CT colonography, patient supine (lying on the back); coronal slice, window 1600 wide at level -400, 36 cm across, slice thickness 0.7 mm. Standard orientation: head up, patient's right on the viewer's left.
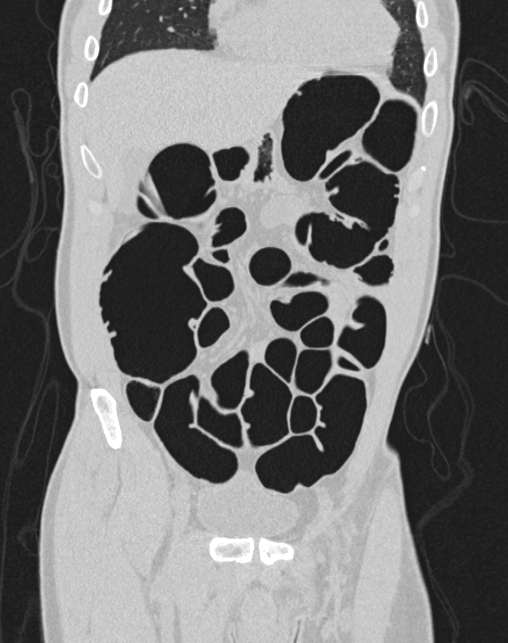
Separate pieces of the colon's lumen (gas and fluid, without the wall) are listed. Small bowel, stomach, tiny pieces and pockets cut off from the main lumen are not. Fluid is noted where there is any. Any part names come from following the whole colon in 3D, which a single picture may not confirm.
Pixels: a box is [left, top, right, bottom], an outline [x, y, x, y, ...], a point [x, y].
The open lumen of the colon shows in 11 places.
1. Cecum, on the patient's right: [100, 223, 206, 383]; 6.3 cm wide.
2. Hepatic flexure, on the patient's right: [138, 197, 155, 218]; 0.6 cm wide.
3. Hepatic flexure, on the patient's right: [149, 143, 215, 218]; 4.0 cm wide.
4. Sigmoid colon, near the midline: [241, 363, 291, 445]; 2.8 cm wide.
5. Sigmoid colon near the descending colon, on the patient's left: outline [338, 374, 358, 379, 364, 387, 365, 409, 351, 452, 336, 470, 308, 486, 298, 482, 287, 492, 266, 487, 257, 474, 256, 463, 272, 448, 291, 437, 308, 435, 317, 449, 324, 451, 315, 433, 317, 427, 326, 427, 320, 419, 323, 406, 316, 396]; 3.2 cm wide.
6. Transverse colon, on the patient's left: outline [343, 75, 361, 76, 369, 81, 378, 92, 377, 103, 368, 120, 351, 136, 325, 150, 324, 161, 311, 178, 296, 179, 287, 171, 282, 153, 284, 109, 294, 94, 302, 95, 299, 89, 307, 82]; 4.5 cm wide.
7. Transverse colon, on the patient's left: outline [362, 162, 395, 176, 397, 182, 393, 186, 398, 191, 393, 197, 397, 202, 392, 223, 371, 251, 362, 260, 339, 268, 317, 260, 310, 252, 310, 222, 303, 244, 297, 237, 296, 226, 305, 215, 323, 213, 347, 229, 351, 230, 356, 223, 368, 230, 365, 221, 332, 204, 330, 197, 337, 194, 339, 186, 326, 187, 344, 167]; 3.6 cm wide.
8. Transverse colon, on the patient's left: [320, 151, 349, 178]; 0.6 cm wide.
9. Descending colon near the sigmoid colon, on the patient's left: outline [363, 297, 375, 299, 382, 306, 385, 316, 383, 347, 376, 362, 368, 368, 338, 344, 345, 328, 358, 330, 365, 326, 364, 322, 353, 318, 353, 313, 360, 303, 359, 299]; 2.3 cm wide.
10. Sigmoid-descending junction, on the patient's left: [339, 357, 357, 370]; 0.5 cm wide.
11. Descending colon, on the patient's left: [363, 100, 415, 171]; 3.3 cm wide.